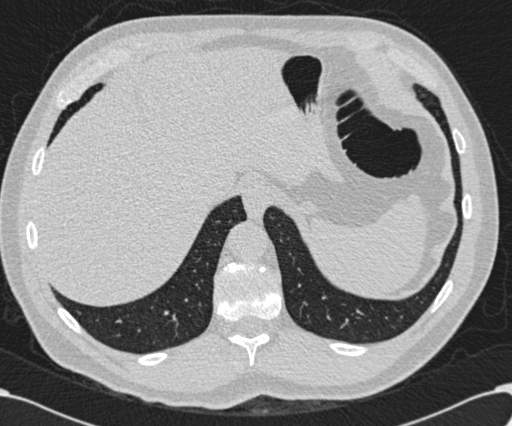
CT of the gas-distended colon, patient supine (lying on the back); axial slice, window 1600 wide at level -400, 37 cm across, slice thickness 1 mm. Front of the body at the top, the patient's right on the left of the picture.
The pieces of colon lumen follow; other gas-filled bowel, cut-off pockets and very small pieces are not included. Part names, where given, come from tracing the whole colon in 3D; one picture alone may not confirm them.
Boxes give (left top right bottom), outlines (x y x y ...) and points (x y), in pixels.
Height: about 17 cm above the iliac crests. The open lumen of the colon shows in 2 places.
Left colic (splenic) flexure running into the transverse colon, on the patient's left, at outline (357 98 361 102 359 111 364 109 393 131 410 129 414 132 420 148 414 168 398 176 381 177 366 172 350 159 342 142 351 133 340 137 338 125 356 112 339 120 337 114): 3.6 cm wide, gas-filled, no fluid. Transverse colon near the left colic (splenic) flexure, on the patient's left, at (338 91 353 104): 0.6 cm wide, filled with gas.